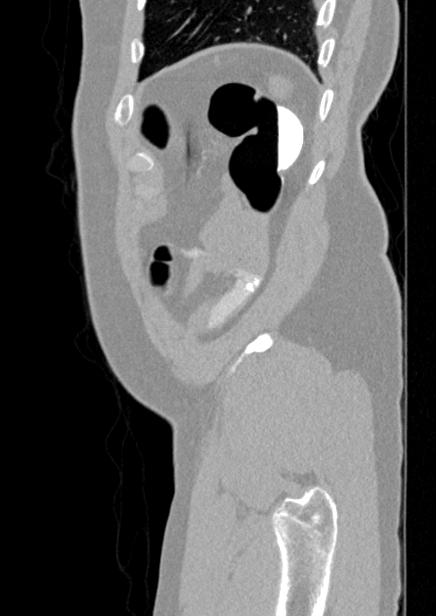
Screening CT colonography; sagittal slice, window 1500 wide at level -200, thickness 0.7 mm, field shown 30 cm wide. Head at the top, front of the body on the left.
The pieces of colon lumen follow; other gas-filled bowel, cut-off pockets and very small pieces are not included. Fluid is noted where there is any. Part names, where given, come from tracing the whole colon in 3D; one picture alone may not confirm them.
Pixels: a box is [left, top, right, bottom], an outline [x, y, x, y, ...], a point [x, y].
The fluid lies against the posterior wall of the bowel, so the patient is supine.
The plane lies 12 cm left of the midline. The open lumen of the colon shows in 2 places.
Transverse colon at [142, 107, 167, 147]: 1.7 cm wide. Descending colon at outline [230, 83, 247, 85, 254, 90, 254, 102, 264, 98, 275, 107, 285, 108, 301, 125, 299, 152, 287, 168, 276, 173, 282, 178, 279, 190, 265, 211, 251, 204, 229, 168, 236, 146, 247, 136, 256, 135, 258, 126, 231, 136, 209, 120, 212, 96]: 3.4 cm wide, 20% of it is fluid, tagged (1040 HU), up to 18 mm deep, fluid at [275, 107, 301, 172].